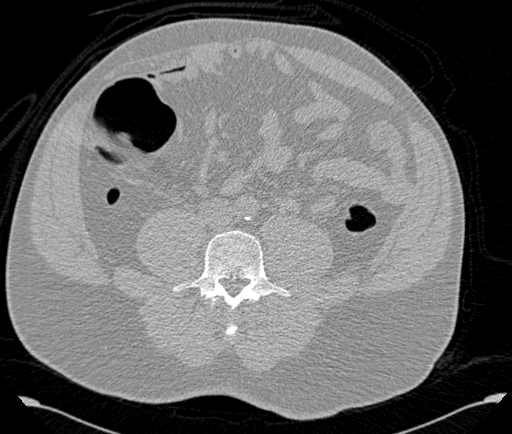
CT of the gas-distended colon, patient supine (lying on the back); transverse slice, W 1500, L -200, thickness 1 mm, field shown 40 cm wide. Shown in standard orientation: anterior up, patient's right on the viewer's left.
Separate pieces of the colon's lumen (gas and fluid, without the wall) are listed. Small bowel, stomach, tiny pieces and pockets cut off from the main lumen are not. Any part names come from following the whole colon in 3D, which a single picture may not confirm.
Pixels: a box is [left, top, right, bottom], an outline [x, y, x, y, ...], a point [x, y].
The slice lies about 1 cm above the iliac crests. The open lumen of the colon shows in 3 places.
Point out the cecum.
On the patient's right, outline [132, 78, 148, 82, 159, 101, 175, 117, 174, 128, 168, 138, 151, 151, 134, 145, 129, 132, 108, 129, 104, 121, 95, 116, 96, 105, 103, 92, 119, 81], 4.1 cm wide, filled with gas; on the patient's right, [108, 189, 118, 203], 0.7 cm wide, filled with gas.
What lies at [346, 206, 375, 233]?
Descending colon, 1.6 cm wide, no fluid.